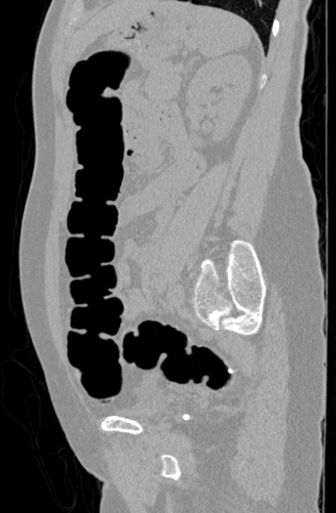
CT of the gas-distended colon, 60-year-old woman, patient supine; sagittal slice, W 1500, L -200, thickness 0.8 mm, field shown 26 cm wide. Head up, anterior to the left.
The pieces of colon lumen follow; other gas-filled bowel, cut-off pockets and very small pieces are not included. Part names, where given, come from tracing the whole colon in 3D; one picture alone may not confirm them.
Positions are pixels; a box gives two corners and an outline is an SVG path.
The plane lies 5 cm left of the midline. Colon lumen: 2 pieces.
| Part | Place | Width | Content |
| --- | --- | --- | --- |
| transverse colon near the left colic (splenic) flexure | x1=66 y1=51 x2=128 y2=397 | 3.6 cm | gas only |
| sigmoid colon | outline M147 320L183 334L186 338L183 348L188 355L193 352V346L207 348L225 366L228 373L225 382L213 388L207 384L210 379L207 374L199 382L192 378L186 382L170 380L161 368L168 356L165 351L158 355L151 368L144 369L133 360L128 361L124 357V338L131 332L138 337L139 326Z | 2.4 cm | gas only |